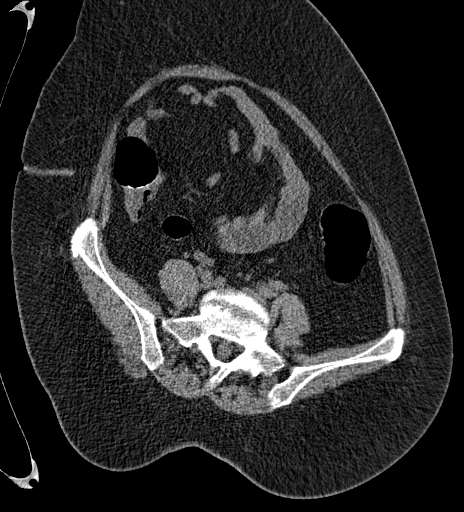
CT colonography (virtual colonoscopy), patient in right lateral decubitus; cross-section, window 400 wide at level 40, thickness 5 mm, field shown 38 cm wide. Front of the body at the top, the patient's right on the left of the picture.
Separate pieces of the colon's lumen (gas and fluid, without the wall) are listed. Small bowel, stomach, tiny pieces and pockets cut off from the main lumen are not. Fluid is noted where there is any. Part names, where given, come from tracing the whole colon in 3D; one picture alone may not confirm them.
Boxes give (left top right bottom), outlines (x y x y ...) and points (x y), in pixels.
Level: about 3 cm below the top of the iliac crests. The open lumen of the colon shows in 2 places.
| Part | Side | Place | Width | Content |
| --- | --- | --- | --- | --- |
| cecum | on the patient's right | (115 138 156 186) | 3.2 cm | gas-filled; some tagged residue lies along the wall |
| sigmoid-descending junction | on the patient's left | (322 205 369 281) | 3.4 cm | gas |